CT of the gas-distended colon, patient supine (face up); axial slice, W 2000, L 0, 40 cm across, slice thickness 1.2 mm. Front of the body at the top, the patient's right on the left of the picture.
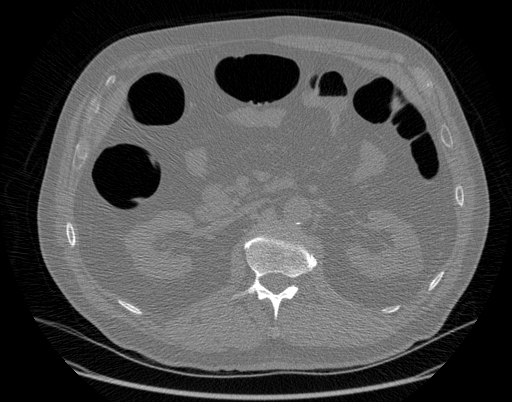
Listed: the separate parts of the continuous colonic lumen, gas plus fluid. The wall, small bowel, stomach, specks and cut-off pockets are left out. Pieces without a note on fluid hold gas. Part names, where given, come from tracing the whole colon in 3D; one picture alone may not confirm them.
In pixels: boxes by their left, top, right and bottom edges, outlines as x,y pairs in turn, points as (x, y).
The slice lies about 9 cm above the top of the iliac crests. Colon lumen: 6 pieces.
| Part | Side | Place | Width |
| --- | --- | --- | --- |
| ascending colon near the hepatic flexure | on the patient's right | (l=92, t=144, r=159, b=208) | 4.3 cm |
| transverse colon near the hepatic flexure | on the patient's right | (l=128, t=73, r=183, b=124) | 4.0 cm |
| transverse colon | near the midline | (l=215, t=55, r=298, b=103) | 3.6 cm |
| descending colon | on the patient's left | (l=353, t=78, r=392, b=122) | 2.6 cm |
| descending colon | on the patient's left | outline (407,104,411,105,418,112,425,124,423,131,410,138,403,137,398,132,397,128,400,124,399,122,396,122,394,124,393,123,393,119,398,114,397,113) | 1.8 cm |
| descending colon | on the patient's left | (l=411, t=133, r=437, b=178) | 1.8 cm |